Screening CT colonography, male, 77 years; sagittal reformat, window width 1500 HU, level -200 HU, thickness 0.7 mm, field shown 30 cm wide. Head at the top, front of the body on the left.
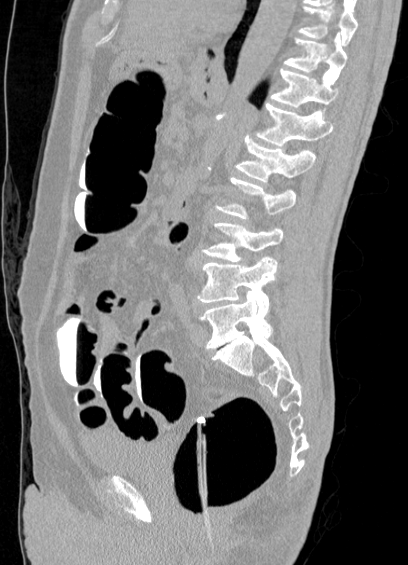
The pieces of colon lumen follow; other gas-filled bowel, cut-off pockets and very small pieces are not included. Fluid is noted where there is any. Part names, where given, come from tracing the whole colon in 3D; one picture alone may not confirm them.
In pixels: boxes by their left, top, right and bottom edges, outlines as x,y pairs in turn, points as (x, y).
Position: prone (lying on the front), as the fluid layers on the anterior side.
The plane lies 2 cm left of the midline. Colon lumen: 8 pieces.
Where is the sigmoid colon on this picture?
(l=59, t=320, r=96, b=385), 2.5 cm wide, fluid fills about 55%, contrast-tagged, about 1060 HU, up to 16 mm deep, fluid at (l=59, t=320, r=80, b=385); (l=74, t=389, r=93, b=402), 0.8 cm wide, almost all gas; (l=76, t=406, r=105, b=427), 1.5 cm wide, about 10% fluid, up to 4 mm deep, fluid at (l=76, t=412, r=81, b=422); outline (111,354,129,360,129,366,124,369,129,374,130,381,121,384,120,388,127,392,131,400,122,409,122,417,128,419,136,408,143,418,145,412,147,413,157,431,149,440,142,435,136,439,131,438,119,428,103,392,94,383,98,368,104,365,104,359), 2.0 cm wide, 5% of it is fluid, tagged (1160 HU), up to 6 mm deep, fluid at (l=94, t=369, r=101, b=389); (l=136, t=350, r=185, b=422), 2.9 cm wide, fluid fills about 10%, contrast-tagged, about 1010 HU, up to 4 mm deep, fluid at (l=136, t=358, r=141, b=396).
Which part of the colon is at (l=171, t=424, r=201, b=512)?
Rectum, 1.7 cm wide, gas-filled; some tagged residue lies along the wall.
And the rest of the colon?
Transverse colon, outline (144,71,156,73,165,92,161,117,154,128,150,167,147,172,141,168,137,171,145,181,145,194,140,202,129,205,136,214,123,227,107,232,85,230,76,219,74,207,82,191,81,166,91,153,95,127,103,113,114,115,107,109,113,89,124,81,138,85,137,74), 4.5 cm wide, 5% of it is fluid, contrast-tagged, about 1090 HU, fluid at (l=74, t=166, r=91, b=230).
Rectum, (l=202, t=398, r=275, b=505), 5.0 cm wide, gas, with bright residue at its wall.